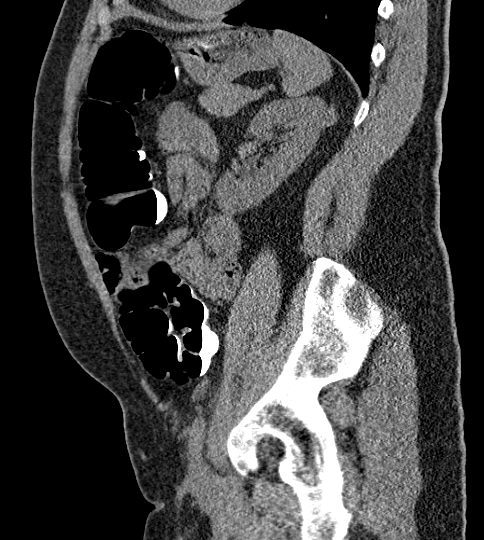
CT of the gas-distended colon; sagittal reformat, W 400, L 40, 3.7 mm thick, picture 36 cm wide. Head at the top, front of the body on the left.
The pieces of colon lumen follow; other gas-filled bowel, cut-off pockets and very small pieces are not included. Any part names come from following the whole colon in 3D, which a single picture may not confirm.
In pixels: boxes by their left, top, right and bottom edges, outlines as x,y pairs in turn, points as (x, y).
Patient supine: fluid settles along the posterior wall.
The plane lies 7 cm left of the midline. Colon lumen: 4 pieces.
| Part | Place | Width | Content |
| --- | --- | --- | --- |
| colon | (l=80, t=101, r=148, b=198) | 4.0 cm | gas-filled; some tagged residue lies along the wall |
| colon | (l=88, t=31, r=169, b=101) | 3.8 cm | filled with gas |
| colon | outline (154,190,162,194,166,204,164,216,158,222,132,223,126,239,118,247,108,249,97,243,88,218,89,209,93,204,110,210,131,197,153,193) | 2.7 cm | fluid fills about 10%, tagged bright, near 1150 HU, up to 10 mm deep, fluid at (l=154, t=191, r=166, b=222) |
| colon | outline (160,264,177,277,175,290,186,286,192,300,203,302,204,325,218,338,203,374,189,368,181,369,178,379,167,369,154,374,141,358,146,350,137,353,135,338,128,339,122,327,121,318,135,312,122,310,123,295,145,289,151,303,143,308,159,310,171,324,164,336,180,343,176,362,184,361,184,351,200,356,184,340,195,328,174,321,173,309,183,305,179,296,172,294,170,301,159,288,165,303,157,299,153,269) | 2.6 cm | about 15% fluid, tagged (1070 HU), fluid at (l=199, t=307, r=218, b=374) and (l=166, t=323, r=171, b=333) |